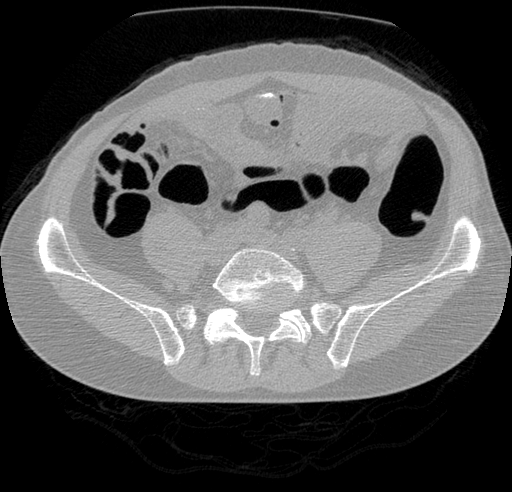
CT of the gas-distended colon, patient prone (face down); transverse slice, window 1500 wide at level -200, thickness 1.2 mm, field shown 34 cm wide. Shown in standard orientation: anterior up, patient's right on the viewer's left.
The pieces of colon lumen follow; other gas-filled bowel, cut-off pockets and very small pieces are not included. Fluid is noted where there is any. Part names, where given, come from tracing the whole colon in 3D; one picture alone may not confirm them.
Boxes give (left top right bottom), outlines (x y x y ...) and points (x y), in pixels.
Level: about 3 cm below the iliac crests. Colon lumen: one piece.
Sigmoid-descending junction, on the patient's left, at outline (420 136 434 145 442 168 442 179 431 211 426 214 416 208 411 210 410 223 422 222 422 227 413 234 399 235 381 222 380 208 391 190 407 147): 3.1 cm wide.